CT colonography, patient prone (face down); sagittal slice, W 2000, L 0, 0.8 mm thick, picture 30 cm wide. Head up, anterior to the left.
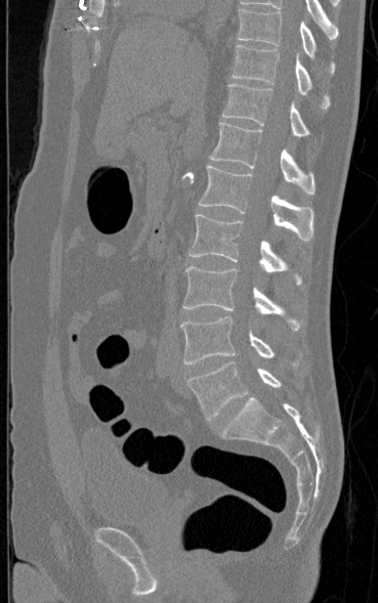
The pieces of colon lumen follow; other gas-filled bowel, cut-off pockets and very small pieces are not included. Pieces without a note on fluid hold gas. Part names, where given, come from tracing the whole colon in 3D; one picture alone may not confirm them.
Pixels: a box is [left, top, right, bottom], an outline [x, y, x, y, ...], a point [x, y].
The plane lies in the midline. 7 separate pieces of colon lumen.
1. Transverse colon: [88, 168, 131, 232]; 3.4 cm wide.
2. Sigmoid colon: [90, 385, 123, 421]; 2.1 cm wide.
3. Sigmoid colon: [97, 335, 128, 368]; 2.0 cm wide.
4. Sigmoid colon: [112, 420, 129, 435]; 1.0 cm wide.
5. Sigmoid colon: [123, 429, 183, 473]; 2.6 cm wide.
6. Rectum: [184, 496, 271, 552]; 4.0 cm wide.
7. Rectum near the sigmoid colon: outline [202, 446, 267, 461, 282, 480, 285, 491, 283, 508, 273, 511, 247, 493, 195, 471, 192, 459, 196, 450]; 3.0 cm wide.